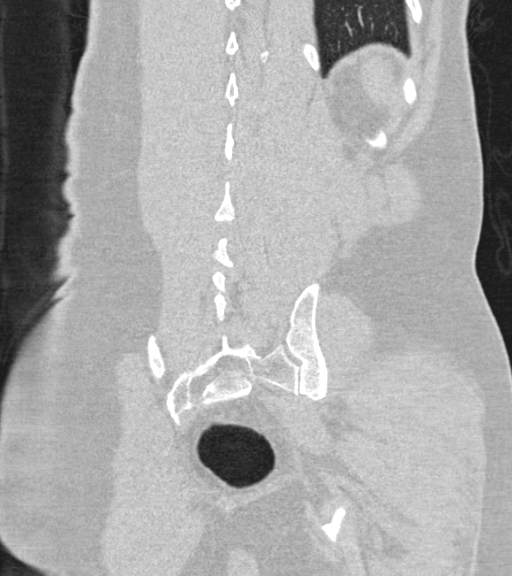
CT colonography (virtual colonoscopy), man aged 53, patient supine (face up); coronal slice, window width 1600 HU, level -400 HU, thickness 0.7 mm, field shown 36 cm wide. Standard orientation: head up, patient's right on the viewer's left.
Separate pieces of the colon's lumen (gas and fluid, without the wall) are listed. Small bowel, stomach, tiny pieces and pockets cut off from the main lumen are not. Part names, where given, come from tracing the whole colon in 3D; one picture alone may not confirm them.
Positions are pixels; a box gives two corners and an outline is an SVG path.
The open lumen of the colon shows in one place.
1. Rectum, near the midline: x1=199 y1=425 x2=273 y2=485; 3.9 cm wide; almost all gas.